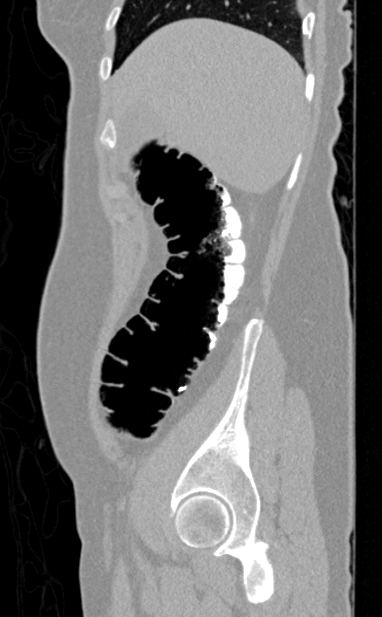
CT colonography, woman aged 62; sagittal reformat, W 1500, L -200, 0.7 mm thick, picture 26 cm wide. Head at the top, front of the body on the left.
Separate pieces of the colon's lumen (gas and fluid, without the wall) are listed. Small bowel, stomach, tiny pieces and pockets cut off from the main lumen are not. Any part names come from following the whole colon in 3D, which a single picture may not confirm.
Pixels: a box is [left, top, right, bottom], an outline [x, y, x, y, ...], a point [x, y].
Patient supine: fluid settles along the posterior wall.
The plane lies 10 cm right of the midline. One piece of colon lumen.
1. Ascending colon near the cecum: outline [153, 142, 164, 146, 164, 153, 176, 150, 177, 159, 184, 153, 196, 159, 198, 168, 214, 174, 228, 192, 228, 205, 240, 221, 244, 275, 235, 298, 225, 304, 224, 321, 208, 331, 214, 346, 201, 360, 192, 357, 197, 368, 186, 387, 177, 395, 167, 387, 149, 388, 170, 404, 157, 410, 162, 416, 149, 426, 155, 429, 140, 437, 110, 422, 115, 411, 104, 405, 100, 389, 124, 387, 102, 380, 106, 355, 129, 363, 109, 345, 123, 328, 134, 334, 127, 323, 137, 315, 156, 330, 160, 324, 141, 313, 143, 303, 161, 301, 149, 292, 163, 270, 183, 278, 167, 263, 190, 252, 169, 251, 168, 242, 181, 235, 168, 237, 164, 229, 170, 224, 155, 219, 155, 207, 164, 199, 157, 196, 150, 204, 138, 190, 136, 166, 142, 159, 136, 163, 135, 158]; 4.3 cm wide; fluid fills about 15%, tagged bright, near 770 HU, fluid at outline [212, 174, 228, 192, 228, 205, 240, 221, 244, 275, 235, 298, 225, 304, 224, 321, 208, 331, 215, 340, 207, 348, 208, 334, 202, 328, 215, 322, 216, 313, 210, 310, 217, 304, 210, 300, 222, 298, 217, 292, 224, 285, 220, 280, 223, 268, 217, 266, 224, 265, 223, 261, 220, 264, 221, 253, 209, 252, 214, 251, 208, 243, 203, 245, 207, 254, 196, 252, 202, 239, 218, 227, 216, 192, 206, 183].